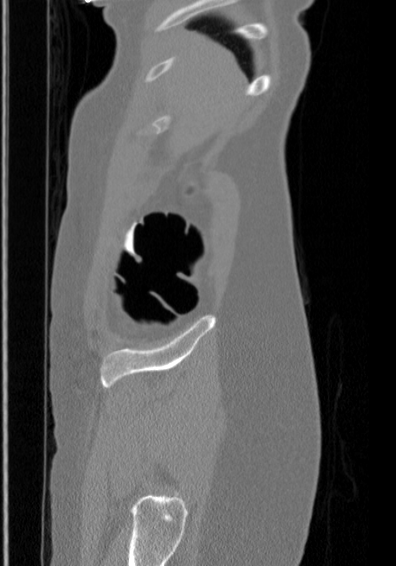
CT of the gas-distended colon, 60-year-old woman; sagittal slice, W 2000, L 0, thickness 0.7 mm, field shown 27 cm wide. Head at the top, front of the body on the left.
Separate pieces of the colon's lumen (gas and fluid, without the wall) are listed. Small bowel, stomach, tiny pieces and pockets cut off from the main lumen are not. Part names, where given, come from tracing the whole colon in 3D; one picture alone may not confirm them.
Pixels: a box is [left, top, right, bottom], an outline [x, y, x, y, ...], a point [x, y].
Patient prone: fluid settles along the front wall.
The plane lies 12 cm right of the midline. One piece of colon lumen.
1. Ascending colon: [116, 214, 202, 322]; 3.3 cm wide; about 5% fluid, tagged bright, near 910 HU, up to 9 mm deep, fluid at [124, 223, 137, 253].